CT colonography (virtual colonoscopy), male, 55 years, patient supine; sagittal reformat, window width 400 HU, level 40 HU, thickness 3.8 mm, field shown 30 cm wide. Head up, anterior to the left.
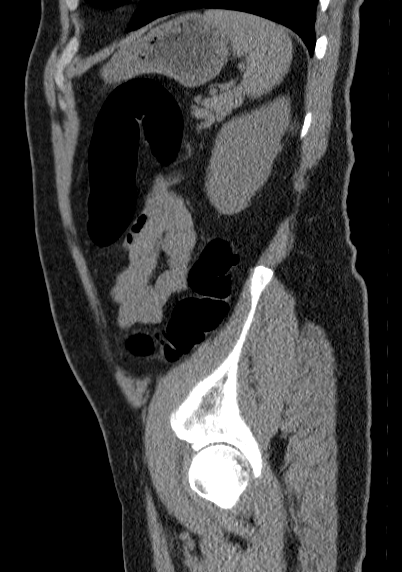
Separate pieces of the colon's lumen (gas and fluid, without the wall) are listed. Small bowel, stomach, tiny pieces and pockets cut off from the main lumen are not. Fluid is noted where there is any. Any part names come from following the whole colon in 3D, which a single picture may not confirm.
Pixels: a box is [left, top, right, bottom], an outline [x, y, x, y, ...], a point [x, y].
The plane lies 9 cm left of the midline. Colon lumen: 3 pieces.
1. Left colic (splenic) flexure running into the transverse colon: outline [136, 81, 154, 83, 171, 97, 179, 112, 180, 132, 173, 152, 166, 157, 159, 155, 147, 136, 147, 113, 131, 115, 137, 127, 133, 209, 122, 230, 110, 241, 101, 243, 90, 230, 90, 150, 94, 131, 110, 96]; 3.4 cm wide.
2. Sigmoid-descending junction: outline [187, 300, 199, 302, 208, 300, 223, 303, 225, 306, 219, 320, 214, 325, 209, 328, 197, 327, 201, 337, 183, 351, 169, 339, 168, 329, 173, 320, 175, 308]; 2.2 cm wide.
3. Descending colon near the sigmoid colon: outline [216, 243, 222, 243, 229, 250, 228, 260, 230, 262, 234, 256, 236, 257, 235, 263, 231, 263, 225, 270, 215, 272, 209, 276, 211, 280, 226, 280, 228, 290, 224, 296, 199, 291, 190, 283, 190, 274, 193, 268, 201, 260, 206, 249]; 2.0 cm wide.